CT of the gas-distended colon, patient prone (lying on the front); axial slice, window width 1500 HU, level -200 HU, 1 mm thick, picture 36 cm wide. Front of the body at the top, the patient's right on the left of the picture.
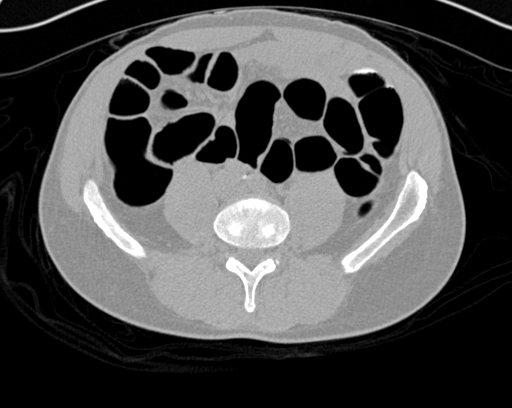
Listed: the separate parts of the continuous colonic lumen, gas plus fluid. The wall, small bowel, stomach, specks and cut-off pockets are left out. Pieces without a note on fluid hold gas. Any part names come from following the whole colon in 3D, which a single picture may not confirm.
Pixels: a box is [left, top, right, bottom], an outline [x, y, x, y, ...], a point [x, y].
Height: about 1 cm below the iliac crests. Colon lumen: 2 pieces.
1. Colonic loop, on the patient's right: outline [141, 117, 150, 127, 142, 154, 144, 159, 171, 170, 171, 176, 158, 198, 134, 205, 125, 202, 116, 192, 116, 166, 108, 154, 105, 135, 108, 119, 125, 121]; 3.2 cm wide.
2. Colonic loop, on the patient's left: outline [360, 69, 374, 70, 383, 81, 382, 87, 393, 89, 399, 99, 402, 123, 397, 141, 387, 156, 381, 155, 374, 147, 373, 143, 379, 142, 380, 139, 370, 135, 364, 123, 359, 103, 366, 95, 358, 96, 349, 82, 355, 75, 354, 71]; 2.8 cm wide; about 5% fluid, tagged bright, near 440 HU, up to 5 mm deep, fluid at [354, 69, 375, 75].